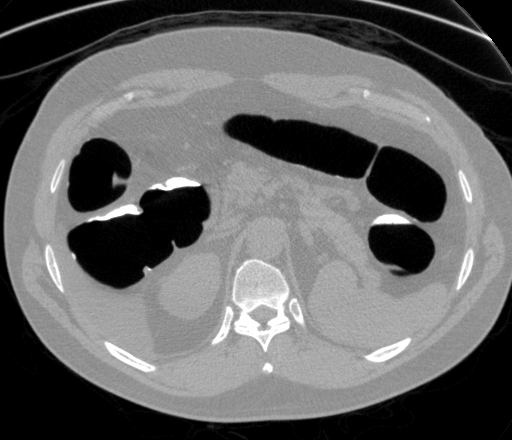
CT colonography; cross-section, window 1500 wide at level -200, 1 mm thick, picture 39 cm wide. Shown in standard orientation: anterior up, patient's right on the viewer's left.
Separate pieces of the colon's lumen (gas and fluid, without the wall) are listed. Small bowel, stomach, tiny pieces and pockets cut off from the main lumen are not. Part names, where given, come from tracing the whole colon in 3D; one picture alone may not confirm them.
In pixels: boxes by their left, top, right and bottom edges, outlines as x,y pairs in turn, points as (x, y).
Patient prone (lying on the front): fluid settles along the front wall.
The slice lies about 17 cm above the top of the iliac crests. 5 separate pieces of colon lumen.
1. Colonic loop, on the patient's right: outline (172,177,197,182,205,192,208,214,200,223,198,236,184,246,178,246,172,239,171,252,153,266,145,264,141,269,143,275,126,286,114,286,91,275,70,247,69,233,86,220,104,216,123,205,133,205,142,214,143,195,151,186,163,185); 5.2 cm wide; about 10% fluid, tagged bright, near 1140 HU, up to 12 mm deep, fluid at (l=149, t=177, r=199, b=192) and (l=86, t=205, r=139, b=222).
2. Colonic loop, on the patient's right: (l=69, t=139, r=130, b=210); 3.2 cm wide; filled with gas.
3. Colonic loop, on the patient's left: outline (242,115,260,116,274,123,301,121,340,129,376,149,361,176,326,172,275,156,230,135,229,121); 3.4 cm wide; filled with gas.
4. Colonic loop, on the patient's left: (l=367, t=147, r=445, b=220); 4.1 cm wide; gas-filled, no fluid.
5. Colonic loop, on the patient's left: (l=369, t=214, r=433, b=274); 3.5 cm wide; fluid fills about 15%, contrast-tagged, about 870 HU, up to 10 mm deep, fluid at (l=373, t=214, r=409, b=226).
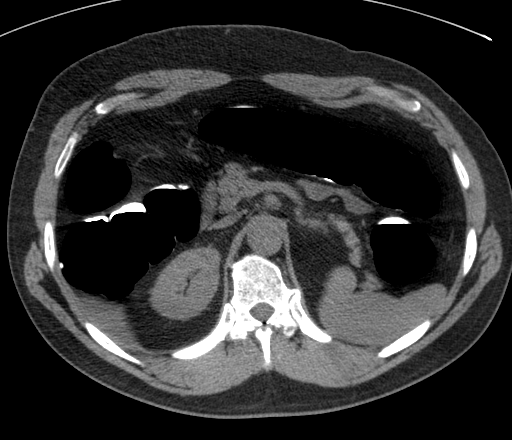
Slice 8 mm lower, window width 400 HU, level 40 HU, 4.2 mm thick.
Colon lumen: 4 pieces.
1. Colonic loop, on the patient's right: outline (159,186,174,186,175,191,192,199,196,212,193,232,183,238,175,232,172,246,163,256,156,261,146,258,145,270,126,293,110,296,77,282,66,245,70,231,86,219,110,216,133,203,141,204,145,216,152,220,154,214,146,200); 5.7 cm wide; 5% of it is fluid, tagged bright, near 1120 HU, fluid at (l=84, t=203, r=144, b=224).
2. Colonic loop, on the patient's right: (l=67, t=154, r=129, b=210); 3.8 cm wide; gas-filled, no fluid.
3. Colonic loop, on the patient's left: outline (227,110,265,110,309,118,393,144,414,158,431,178,435,187,434,207,419,214,385,204,355,181,337,181,222,143,204,131,204,122); 4.2 cm wide; filled with gas.
4. Colonic loop, on the patient's left: (l=372, t=218, r=433, b=282); 4.0 cm wide; 5% of it is fluid, tagged bright, near 650 HU, up to 6 mm deep, fluid at (l=379, t=218, r=408, b=225).
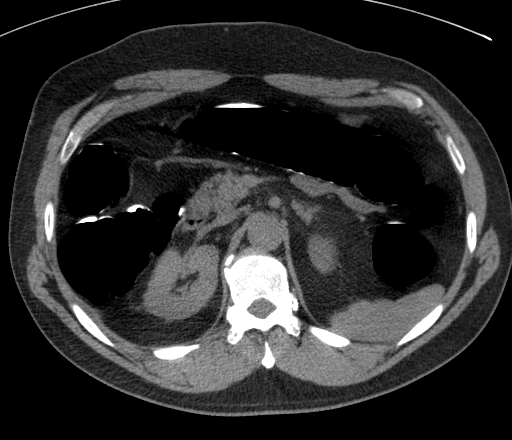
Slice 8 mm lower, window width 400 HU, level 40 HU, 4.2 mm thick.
6 separate pieces of colon lumen.
1. Colonic loop, on the patient's right: outline (134,205,137,214,154,217,165,238,158,249,147,250,146,261,124,290,114,292,115,284,107,276,94,291,105,291,104,297,93,300,66,276,59,257,61,242,86,218,94,218,98,225,110,219,122,237,118,216); 4.4 cm wide; under 5% fluid, contrast-tagged, about 900 HU, up to 5 mm deep, fluid at (l=127, t=205, r=136, b=213) and (l=81, t=218, r=95, b=223).
2. Colonic loop, on the patient's right: (l=66, t=146, r=126, b=212); 3.4 cm wide; gas-filled, no fluid.
3. Colonic loop, on the patient's right: (l=156, t=199, r=176, b=219); 1.3 cm wide; gas-filled, no fluid.
4. Colonic loop, across the midline: outline (240,103,259,104,265,110,387,139,413,164,418,175,416,192,398,201,375,199,364,193,357,181,342,184,236,150,214,147,197,138,195,121,200,115,216,110,217,105); 4.2 cm wide; under 5% fluid, tagged bright, near 290 HU, up to 6 mm deep, fluid at (l=216, t=103, r=264, b=110).
5. Colonic loop, on the patient's left: (l=374, t=226, r=433, b=284); 3.9 cm wide; filled with gas.
6. Colonic loop, on the patient's left: (l=417, t=192, r=436, b=222); 1.3 cm wide; no fluid.